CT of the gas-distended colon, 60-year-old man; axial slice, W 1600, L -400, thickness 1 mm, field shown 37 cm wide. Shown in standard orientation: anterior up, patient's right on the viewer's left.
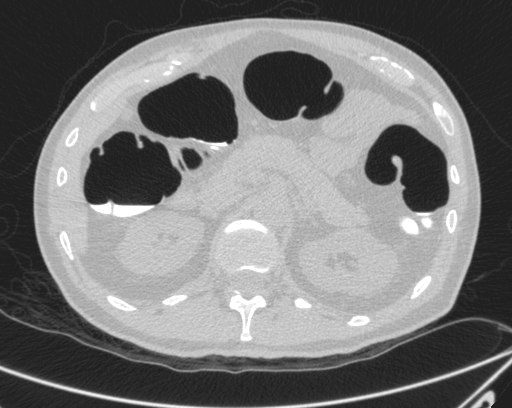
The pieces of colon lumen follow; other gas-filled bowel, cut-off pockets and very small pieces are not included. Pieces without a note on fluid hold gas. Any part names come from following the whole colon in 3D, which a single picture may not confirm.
In pixels: boxes by their left, top, right and bottom edges, outlines as x,y pairs in turn, points as (x, y).
Position: supine, as the fluid layers on the posterior side.
Level: about 13 cm above the top of the iliac crests. The open lumen of the colon shows in 5 places.
1. Colon, on the patient's right: (l=84, t=132, r=180, b=216); 4.9 cm wide; fluid fills about 10%, contrast-tagged, about 920 HU, up to 13 mm deep, fluid at (l=90, t=199, r=154, b=216).
2. Colon, on the patient's right: (l=139, t=74, r=236, b=142); 4.2 cm wide; gas, with bright residue at its wall.
3. Colon, on the patient's right: (l=183, t=149, r=200, b=167); 1.1 cm wide.
4. Colon, on the patient's left: (l=244, t=51, r=341, b=119); 4.5 cm wide.
5. Colon, on the patient's left: outline (394,125,414,129,437,147,445,160,447,198,430,212,425,218,427,222,405,201,406,187,401,181,404,165,399,155,390,157,395,174,388,183,372,181,366,173,371,148,382,133); 3.1 cm wide; a little fluid, tagged (350 HU), fluid at (l=414, t=211, r=431, b=222).
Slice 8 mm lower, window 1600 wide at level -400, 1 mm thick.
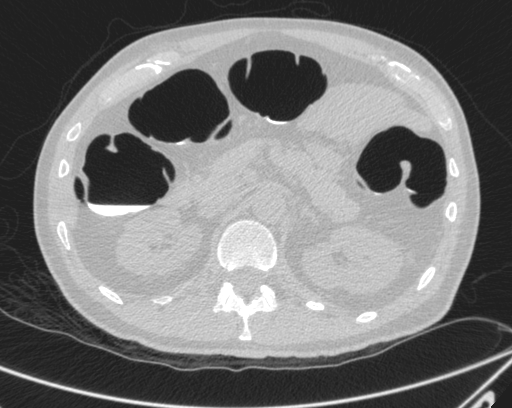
5 separate pieces of colon lumen.
1. Colon, on the patient's right: (l=75, t=179, r=82, b=198); 0.5 cm wide.
2. Colon, on the patient's right: (l=83, t=134, r=173, b=215); 4.4 cm wide; about 10% fluid, tagged (900 HU), up to 11 mm deep, fluid at (l=88, t=200, r=150, b=215).
3. Colon, on the patient's right: (l=129, t=70, r=228, b=141); 4.6 cm wide.
4. Colon, near the midline: (l=229, t=51, r=325, b=124); 4.3 cm wide; a little fluid, contrast-tagged, about 430 HU, fluid at (l=265, t=115, r=286, b=124).
5. Colon, on the patient's left: outline (394,127,405,128,419,138,430,140,442,151,445,184,442,192,425,205,420,206,412,200,411,196,418,193,406,184,412,170,408,159,398,162,401,171,398,183,384,191,372,189,357,169,370,141); 2.8 cm wide.
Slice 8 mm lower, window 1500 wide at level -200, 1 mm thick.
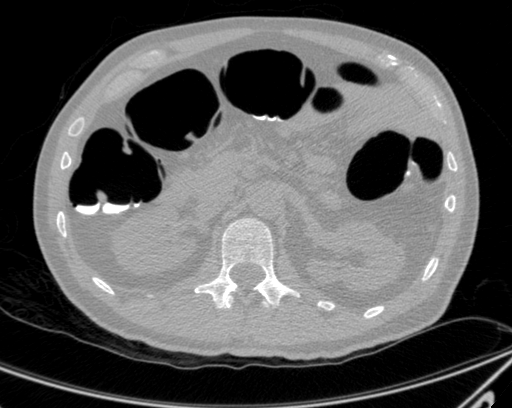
The open lumen of the colon shows in 5 places.
1. Colon, on the patient's right: (l=70, t=128, r=160, b=214); 4.4 cm wide; fluid fills about 10%, tagged (870 HU), fluid at (l=74, t=197, r=142, b=214).
2. Colon, on the patient's right: (l=126, t=69, r=218, b=150); 4.4 cm wide.
3. Colon, near the midline: (l=220, t=50, r=314, b=120); 4.8 cm wide; under 5% fluid, contrast-tagged, about 410 HU, up to 5 mm deep, fluid at (l=252, t=114, r=280, b=120).
4. Colon, on the patient's left: (l=347, t=131, r=409, b=199); 3.7 cm wide.
5. Colon, on the patient's left: (l=411, t=138, r=441, b=178); 1.9 cm wide.